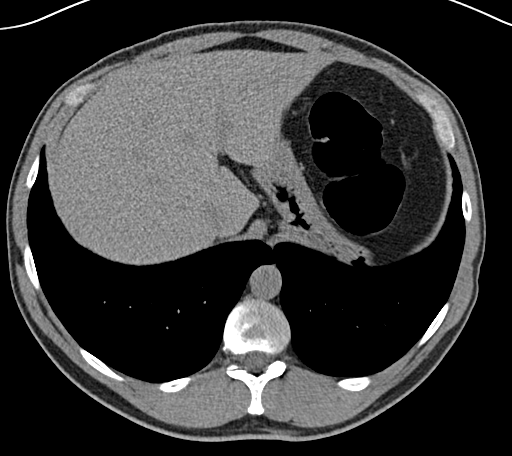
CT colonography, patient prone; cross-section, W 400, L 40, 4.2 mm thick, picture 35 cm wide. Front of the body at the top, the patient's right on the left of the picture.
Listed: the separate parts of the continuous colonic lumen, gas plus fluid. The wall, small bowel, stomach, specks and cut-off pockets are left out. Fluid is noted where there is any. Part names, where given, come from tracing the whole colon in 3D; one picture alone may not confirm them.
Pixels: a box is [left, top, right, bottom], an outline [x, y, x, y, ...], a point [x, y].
Height: about 16 cm above the iliac crests. 2 separate pieces of colon lumen.
| Part | Side | Place | Width |
| --- | --- | --- | --- |
| left colic (splenic) flexure running into the transverse colon | on the patient's left | [310, 94, 380, 174] | 2.9 cm |
| descending colon running into the left colic (splenic) flexure | on the patient's left | [324, 166, 402, 229] | 3.6 cm |